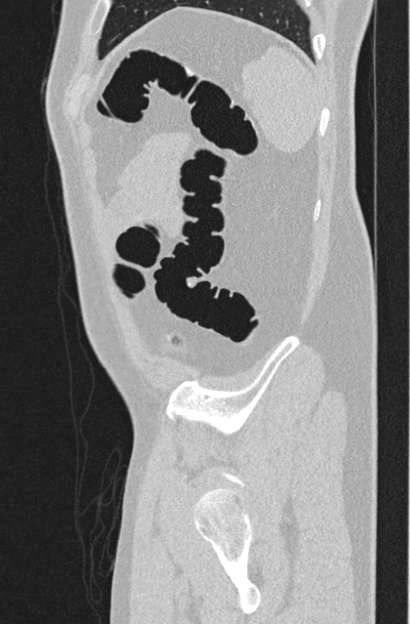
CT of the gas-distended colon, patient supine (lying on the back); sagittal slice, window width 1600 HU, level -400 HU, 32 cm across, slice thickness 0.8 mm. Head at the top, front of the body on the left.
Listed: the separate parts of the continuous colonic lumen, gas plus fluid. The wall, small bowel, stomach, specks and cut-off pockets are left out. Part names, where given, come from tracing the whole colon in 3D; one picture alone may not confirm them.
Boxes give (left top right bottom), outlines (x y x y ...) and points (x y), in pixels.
The plane lies 11 cm left of the midline. The open lumen of the colon shows in 6 places.
1. Left colic (splenic) flexure: (97 100 108 115); 0.5 cm wide; no fluid.
2. Left colic (splenic) flexure: outline (139 50 154 52 174 61 183 68 187 78 196 79 184 96 180 91 171 93 160 86 157 78 148 80 148 85 142 84 148 92 141 95 147 98 147 106 139 111 141 117 138 120 126 121 110 110 103 93 122 61); 2.8 cm wide; gas only.
3. Sigmoid colon: (114 264 144 296); 1.8 cm wide; filled with gas.
4. Sigmoid colon: (116 225 159 266); 2.7 cm wide; gas-filled, no fluid.
5. Descending colon: outline (200 151 224 161 220 176 208 175 219 184 220 200 210 205 223 222 210 235 219 236 223 248 208 272 198 265 201 275 187 276 185 283 191 289 208 282 210 289 216 287 215 299 225 289 230 298 238 293 247 301 253 309 249 322 256 324 239 341 180 317 156 292 161 260 174 258 179 243 189 244 184 225 199 220 183 208 185 197 196 193 182 187 181 168); 3.0 cm wide; no fluid.
6. Descending colon near the left colic (splenic) flexure: outline (203 81 219 87 227 95 230 109 236 106 243 111 242 119 250 123 256 137 256 146 252 151 241 154 231 148 221 148 194 124 191 111 197 100 190 102 189 98); 3.0 cm wide; filled with gas.